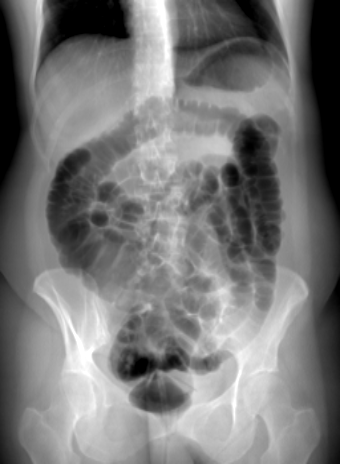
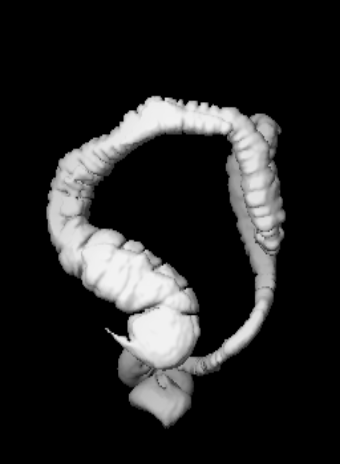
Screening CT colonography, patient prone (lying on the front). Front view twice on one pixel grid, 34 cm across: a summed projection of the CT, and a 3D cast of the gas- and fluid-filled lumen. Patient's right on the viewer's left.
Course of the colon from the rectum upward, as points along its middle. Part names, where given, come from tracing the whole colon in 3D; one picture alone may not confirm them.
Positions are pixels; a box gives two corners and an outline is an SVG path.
Rectum: (x=174, y=418), (x=166, y=397), (x=175, y=394), (x=173, y=375).
Upper rectum or lowest sigmoid colon: (x=173, y=375), (x=143, y=369), (x=137, y=353).
Sigmoid colon: (x=137, y=353), (x=166, y=338), (x=189, y=365), (x=207, y=364), (x=220, y=356), (x=248, y=333).
Sigmoid-descending junction: (x=248, y=333), (x=264, y=303), (x=265, y=284), (x=265, y=266).
Descending colon: (x=265, y=266), (x=253, y=233), (x=244, y=194), (x=243, y=154), (x=248, y=137).
Left colic (splenic) flexure: (x=248, y=137), (x=266, y=123), (x=256, y=154).
Transverse colon: (x=256, y=154), (x=265, y=191), (x=268, y=230), (x=272, y=234), (x=262, y=198), (x=254, y=159), (x=236, y=125), (x=199, y=120), (x=159, y=118), (x=127, y=137).
Right colic (hepatic) flexure: (x=127, y=137), (x=98, y=158), (x=72, y=185).
Ascending colon: (x=72, y=185), (x=67, y=223), (x=82, y=253), (x=111, y=270), (x=120, y=274).
Cecum-ascending junction: (x=120, y=274), (x=156, y=285).
Cecum: (x=156, y=285), (x=167, y=319).
The colon measures 136 cm along its middle. Gas 1,090 mL, fluid 90 mL. The lumen is widest in the cecum-ascending junction (4.8 cm). The splenic flexure is 14 cm and the hepatic flexure 10 cm above the iliac crests.